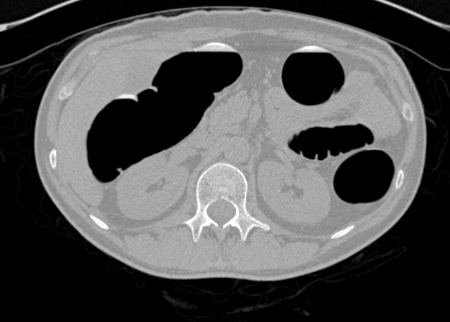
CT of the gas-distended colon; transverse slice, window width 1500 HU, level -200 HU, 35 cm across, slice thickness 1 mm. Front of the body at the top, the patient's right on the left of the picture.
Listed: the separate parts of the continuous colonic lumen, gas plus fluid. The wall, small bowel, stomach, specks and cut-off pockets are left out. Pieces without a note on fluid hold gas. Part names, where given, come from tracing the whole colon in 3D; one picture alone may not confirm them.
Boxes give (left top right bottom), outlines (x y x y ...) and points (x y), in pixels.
The fluid lies against the anterior wall of the bowel, so the patient is prone.
Level: about 12 cm above the top of the iliac crests. Colon lumen: 3 pieces.
1. Transverse colon running into the hepatic flexure, on the patient's right: outline (212 42 232 47 239 56 238 76 212 92 212 101 180 140 124 169 117 167 118 174 111 180 98 179 89 164 87 147 88 133 97 115 114 100 137 102 143 91 157 92 158 87 152 83 164 62); 4.9 cm wide; a little fluid, tagged bright, near 310 HU, up to 9 mm deep, fluid at (191 42 233 52).
2. Transverse colon, on the patient's left: (282 46 343 104); 4.2 cm wide; fluid fills about 5%, contrast-tagged, about 370 HU, up to 5 mm deep, fluid at (297 46 326 52).
3. Descending colon, on the patient's left: (334 150 393 202); 3.9 cm wide.